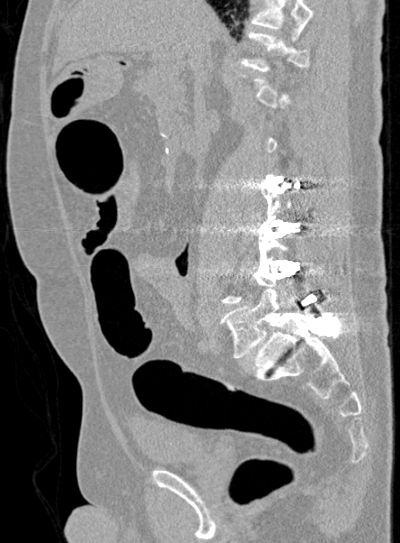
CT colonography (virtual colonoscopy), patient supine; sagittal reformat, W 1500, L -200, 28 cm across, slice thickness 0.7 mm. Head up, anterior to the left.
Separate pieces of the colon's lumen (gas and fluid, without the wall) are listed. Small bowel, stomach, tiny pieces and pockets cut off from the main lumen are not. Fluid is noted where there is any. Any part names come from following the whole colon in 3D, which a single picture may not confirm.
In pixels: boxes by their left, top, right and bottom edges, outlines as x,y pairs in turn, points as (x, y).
The plane lies 2 cm right of the midline. The open lumen of the colon shows in 4 places.
1. Transverse colon: (l=56, t=120, r=122, b=192); 4.4 cm wide.
2. Sigmoid colon: outline (107,249,119,252,126,260,134,298,133,309,140,315,143,327,151,333,146,348,132,357,121,354,111,345,99,321,91,266,98,252); 2.9 cm wide.
3. Sigmoid colon near the rectum: outline (156,360,171,361,183,374,190,372,217,381,230,392,240,390,291,408,309,425,312,447,300,452,260,432,204,428,148,410,136,394,133,376,146,362); 3.6 cm wide.
4. Rectum: (l=229, t=460, r=292, b=503); 2.7 cm wide.